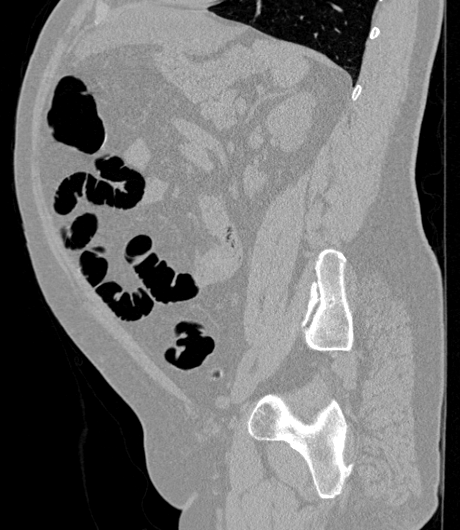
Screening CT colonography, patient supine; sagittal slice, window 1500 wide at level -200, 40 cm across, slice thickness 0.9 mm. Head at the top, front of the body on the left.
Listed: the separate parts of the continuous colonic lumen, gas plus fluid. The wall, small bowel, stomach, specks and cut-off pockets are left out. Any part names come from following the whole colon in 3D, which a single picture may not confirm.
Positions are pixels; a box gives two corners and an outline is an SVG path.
The plane lies 6 cm left of the midline. The open lumen of the colon shows in 2 places.
| Part | Place | Width | Content |
| --- | --- | --- | --- |
| transverse colon | x1=48 y1=76 x2=103 y2=153 | 4.0 cm | gas-filled, no fluid |
| sigmoid colon | outline M181 322L197 325L195 328L199 332L198 334L203 338L210 337L213 342L211 351L198 365L185 369L178 367L165 357L166 351L173 348L174 359L177 360L186 348L185 345L177 344L178 340L188 336L185 331H176V326Z | 2.0 cm | gas-filled, no fluid |